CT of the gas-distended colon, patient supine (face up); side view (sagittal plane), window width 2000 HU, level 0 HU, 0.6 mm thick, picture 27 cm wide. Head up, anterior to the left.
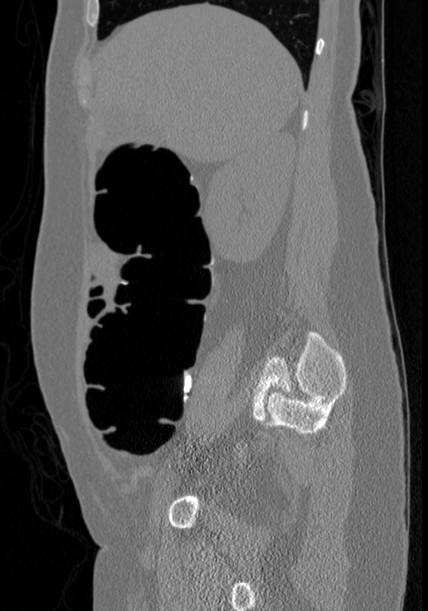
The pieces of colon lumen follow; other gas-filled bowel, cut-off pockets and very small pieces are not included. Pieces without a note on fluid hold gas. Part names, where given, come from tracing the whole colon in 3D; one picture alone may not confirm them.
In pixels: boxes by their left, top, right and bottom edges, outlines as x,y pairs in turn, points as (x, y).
The plane lies 6 cm right of the midline. Colon lumen: one piece.
| Part | Place | Width | Content |
| --- | --- | --- | --- |
| ascending colon near the hepatic flexure | (l=84, t=144, r=213, b=454) | 5.8 cm | under 5% fluid, contrast-tagged, about 1780 HU, up to 6 mm deep, fluid at (l=181, t=371, r=190, b=400) |